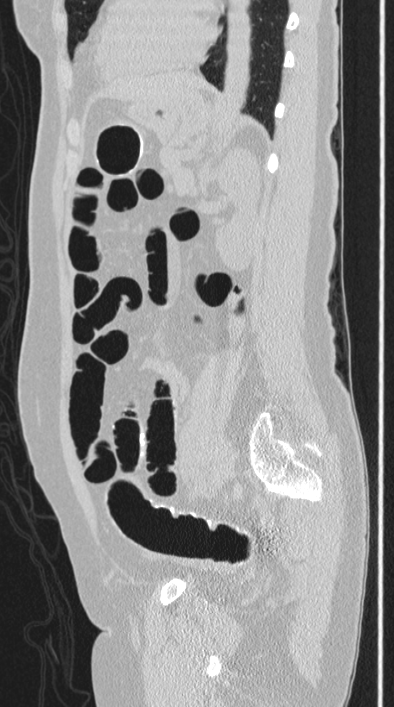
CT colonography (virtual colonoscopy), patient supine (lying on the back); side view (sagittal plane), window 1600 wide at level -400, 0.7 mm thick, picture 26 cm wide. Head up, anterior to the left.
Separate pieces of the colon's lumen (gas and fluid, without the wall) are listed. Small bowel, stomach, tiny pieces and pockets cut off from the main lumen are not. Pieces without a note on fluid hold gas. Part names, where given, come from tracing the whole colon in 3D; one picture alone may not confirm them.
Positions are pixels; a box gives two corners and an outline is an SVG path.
The plane lies 4 cm left of the midline. 2 separate pieces of colon lumen.
1. Transverse colon near the splenic flexure: x1=97 y1=126 x2=142 y2=173; 2.9 cm wide; a little fluid, contrast-tagged, about 560 HU, up to 3 mm deep, fluid at x1=139 y1=139 x2=142 y2=154.
2. Sigmoid colon: outline M116 482L132 484L143 499L152 501L151 507L167 509L174 519L180 515L202 519L210 532L219 525L227 526L247 539L246 556L232 562L228 557L214 560L144 547L127 536L112 516L108 500Z; 2.7 cm wide; gas-filled; some tagged residue lies along the wall.